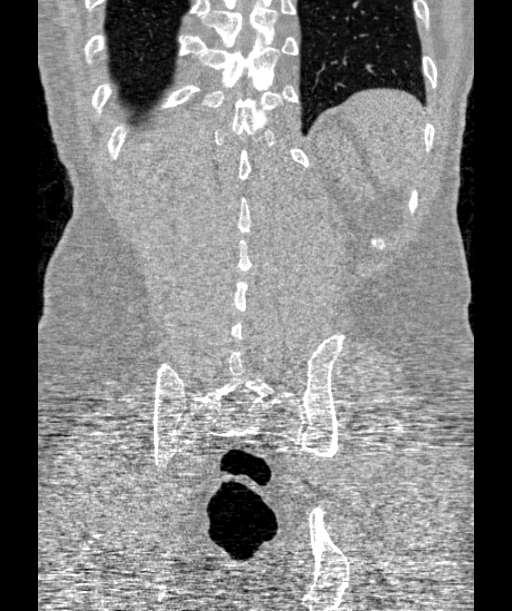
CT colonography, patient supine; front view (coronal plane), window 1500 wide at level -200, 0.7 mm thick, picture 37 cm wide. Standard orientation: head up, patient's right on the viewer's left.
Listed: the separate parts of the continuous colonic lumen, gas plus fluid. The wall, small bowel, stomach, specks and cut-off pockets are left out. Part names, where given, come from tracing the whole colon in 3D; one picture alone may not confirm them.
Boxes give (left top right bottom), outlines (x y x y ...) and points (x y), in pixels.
Colon lumen: 2 pieces.
Rectum, near the midline, at (208 482 276 559): 4.2 cm wide, gas-filled; some tagged residue lies along the wall. Rectum near the sigmoid colon, near the midline, at outline (231 450 242 451 261 459 270 472 268 481 265 481 265 484 259 484 245 473 235 474 227 470 222 470 222 459 224 458 224 455): 1.7 cm wide, gas-filled; some tagged residue lies along the wall.